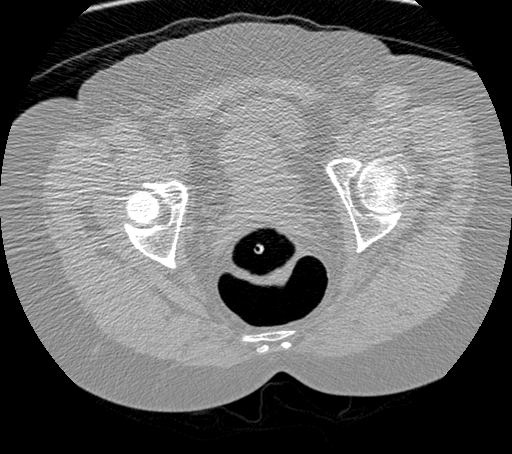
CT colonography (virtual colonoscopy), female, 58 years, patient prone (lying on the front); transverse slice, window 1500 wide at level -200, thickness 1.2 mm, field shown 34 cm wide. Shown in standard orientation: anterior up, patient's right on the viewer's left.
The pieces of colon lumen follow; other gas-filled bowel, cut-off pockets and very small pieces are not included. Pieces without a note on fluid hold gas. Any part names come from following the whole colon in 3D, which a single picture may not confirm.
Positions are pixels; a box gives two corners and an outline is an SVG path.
The slice lies about 11 cm below the top of the iliac crests. Colon lumen: 2 pieces.
1. Colonic loop, near the midline: outline M307 256L321 263L327 279L319 302L300 318L272 325L250 324L221 297L218 284L224 274L255 286L280 289L288 282L297 262Z; 2.6 cm wide.
2. Colonic loop, near the midline: outline M261 229H270L278 235L284 236L292 245L293 252L279 266L258 274L238 265L233 260V256L236 245L243 238Z; 2.7 cm wide.